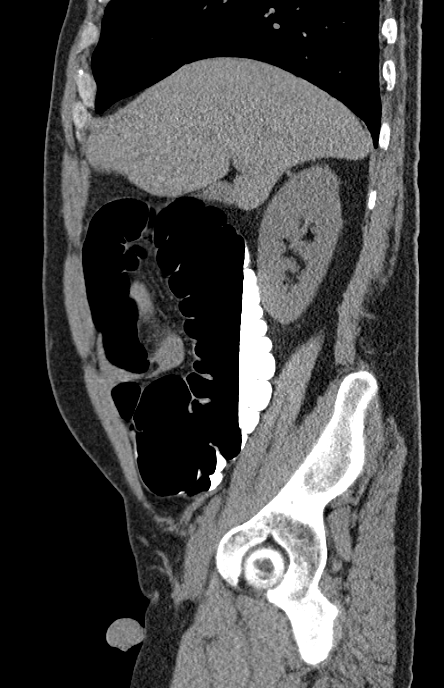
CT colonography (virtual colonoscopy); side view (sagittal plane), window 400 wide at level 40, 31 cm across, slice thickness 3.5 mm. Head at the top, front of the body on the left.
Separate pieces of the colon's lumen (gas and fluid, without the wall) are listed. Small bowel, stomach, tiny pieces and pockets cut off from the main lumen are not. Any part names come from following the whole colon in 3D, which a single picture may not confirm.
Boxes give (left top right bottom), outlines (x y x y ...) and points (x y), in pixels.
Patient supine (face up): fluid settles along the posterior wall.
The plane lies 8 cm right of the midline. The open lumen of the colon shows in one place.
| Part | Place | Width | Content |
| --- | --- | --- | --- |
| stretch from the ascending colon to the cecum | outline (189 199 221 212 217 228 231 227 247 247 274 371 266 379 269 400 242 449 227 458 217 444 206 444 224 461 219 483 193 492 213 472 198 466 191 482 159 494 139 466 138 435 145 428 135 414 144 392 162 378 177 377 189 395 185 411 194 414 194 402 205 409 214 400 196 395 188 377 217 379 194 366 207 356 196 352 201 339 186 331 186 322 197 317 180 308 193 293 177 295 170 285 183 261 171 271 158 261 170 239 167 231 156 243 158 219 172 204) | 4.8 cm | 20% of it is fluid, tagged (1060 HU), up to 27 mm deep, fluid at (237 249 274 447) and (208 453 224 488) |